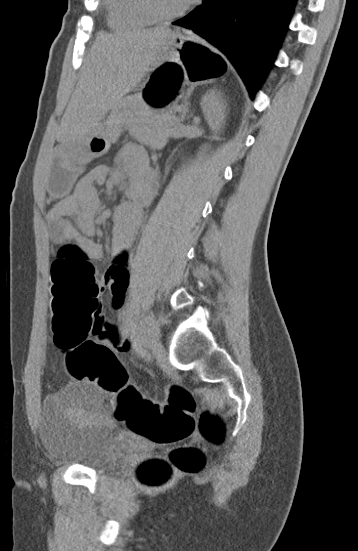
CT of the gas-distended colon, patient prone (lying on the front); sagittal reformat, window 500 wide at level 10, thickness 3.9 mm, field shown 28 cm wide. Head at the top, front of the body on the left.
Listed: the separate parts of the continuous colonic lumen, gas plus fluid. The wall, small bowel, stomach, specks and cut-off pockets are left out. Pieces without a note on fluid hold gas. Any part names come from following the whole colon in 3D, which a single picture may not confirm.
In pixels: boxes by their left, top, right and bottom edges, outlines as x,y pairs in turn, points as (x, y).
The plane lies 3 cm left of the midline. The open lumen of the colon shows in 8 places.
Transverse colon at (l=52, t=247, r=97, b=348): 3.0 cm wide. Sigmoid colon at outline (88,341,106,348,124,371,126,379,116,389,109,389,99,383,101,374,97,374,91,379,87,374,76,377,70,370,67,357): 2.5 cm wide. Sigmoid colon at outline (130,387,139,395,140,402,145,400,152,406,157,406,160,417,165,414,167,407,190,418,193,422,190,432,175,439,158,441,134,430,126,416,119,419,117,413,121,405,120,394): 2.3 cm wide. Rectum at (l=140, t=462, r=166, b=481): 1.5 cm wide. Left colic (splenic) flexure running into the transverse colon at (l=145, t=63, r=181, b=104): 2.1 cm wide. Sigmoid colon at outline (174,388,180,389,190,396,194,406,192,410,172,403,170,400,170,395): 1.2 cm wide. Rectum at (l=172, t=450, r=202, b=470): 1.6 cm wide. Upper rectum or lowest sigmoid colon at (l=201, t=418, r=220, b=438): 1.1 cm wide.